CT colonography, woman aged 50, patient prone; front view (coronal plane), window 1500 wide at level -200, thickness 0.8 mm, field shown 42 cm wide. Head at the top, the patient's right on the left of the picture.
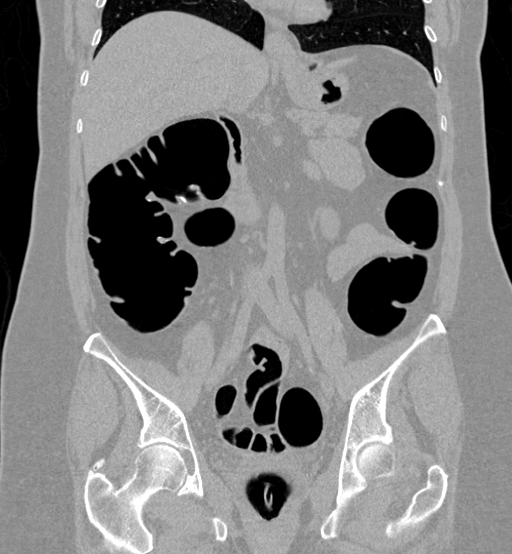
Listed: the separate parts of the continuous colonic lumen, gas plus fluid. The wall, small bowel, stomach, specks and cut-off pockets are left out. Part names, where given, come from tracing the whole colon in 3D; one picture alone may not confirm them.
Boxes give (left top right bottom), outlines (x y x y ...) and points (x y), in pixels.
Colon lumen: 7 pieces.
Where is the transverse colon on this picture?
On the patient's right, (185 208 234 245), 2.9 cm wide, no fluid.
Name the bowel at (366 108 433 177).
Descending colon, 5.2 cm wide, filled with gas.
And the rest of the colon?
Stretch from the hepatic flexure to the cecum-ascending junction, on the patient's right, outline (196 119 213 120 223 129 229 182 213 199 197 183 186 186 194 200 176 193 172 201 153 190 144 196 162 207 154 217 166 214 171 220 170 236 158 235 156 241 175 244 171 257 189 254 197 273 193 285 183 288 190 294 174 318 154 331 140 331 114 310 111 302 125 299 106 292 90 254 89 238 97 244 101 239 89 231 88 185 110 164 121 177 120 160 144 179 131 157 141 158 144 148 157 165 149 139 156 136 165 148 168 127), 5.5 cm wide, almost all gas.
Rectum, near the midline, outline (267 475 279 477 285 483 287 491 285 499 276 515 269 519 260 514 251 502 247 492 248 485 251 481 257 480 259 476), 2.9 cm wide, gas only.
Sigmoid colon near the rectum, on the patient's left, (279 388 321 446), 3.5 cm wide, gas only.
Descending colon near the sigmoid colon, on the patient's left, (348 255 426 335), 3.6 cm wide, gas-filled, no fluid.
Descending colon, on the patient's left, (386 188 437 248), 4.1 cm wide, gas-filled, no fluid.